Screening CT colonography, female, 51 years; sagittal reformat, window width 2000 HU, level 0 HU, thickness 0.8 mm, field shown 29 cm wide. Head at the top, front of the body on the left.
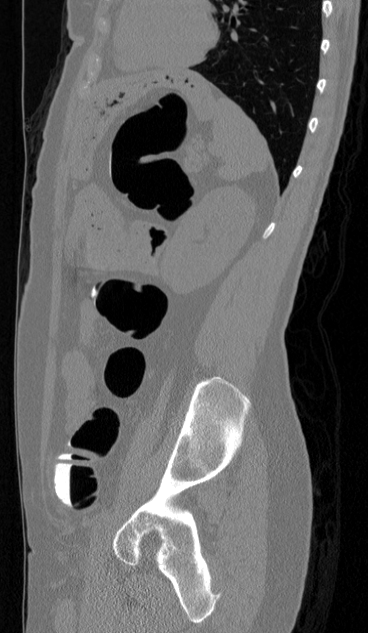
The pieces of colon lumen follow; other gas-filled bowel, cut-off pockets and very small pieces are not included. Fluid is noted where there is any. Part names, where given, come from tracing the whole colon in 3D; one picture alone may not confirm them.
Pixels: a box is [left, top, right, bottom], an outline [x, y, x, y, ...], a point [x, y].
The fluid lies against the front wall of the bowel, so the patient is prone (lying on the front).
The plane lies 6 cm left of the midline. The open lumen of the colon shows in 6 places.
1. Sigmoid colon: [54, 464, 96, 507]; 2.8 cm wide; 45% of it is fluid, tagged bright, near 1120 HU, up to 15 mm deep, fluid at [54, 464, 72, 506].
2. Sigmoid colon: [58, 453, 85, 459]; 0.6 cm wide; fluid fills about 70%, tagged bright, near 980 HU, up to 12 mm deep, fluid at [58, 453, 72, 459].
3. Sigmoid colon: outline [103, 408, 111, 410, 118, 421, 117, 434, 106, 453, 102, 455, 86, 448, 68, 447, 67, 442, 72, 439, 82, 425, 87, 421, 95, 419, 93, 415, 95, 411]; 2.5 cm wide; almost all gas.
4. Transverse colon: [96, 280, 166, 338]; 3.2 cm wide.
5. Junction of the sigmoid and descending colon: [105, 347, 144, 396]; 2.9 cm wide.
6. Left colic (splenic) flexure running into the transverse colon: outline [170, 94, 177, 95, 185, 104, 184, 135, 175, 149, 142, 155, 137, 162, 169, 159, 187, 177, 193, 192, 188, 199, 190, 205, 173, 219, 158, 211, 159, 203, 152, 208, 137, 206, 127, 192, 119, 190, 112, 177, 112, 145, 121, 126, 155, 106, 161, 109, 159, 100]; 3.4 cm wide; gas-filled; some tagged residue lies along the wall.